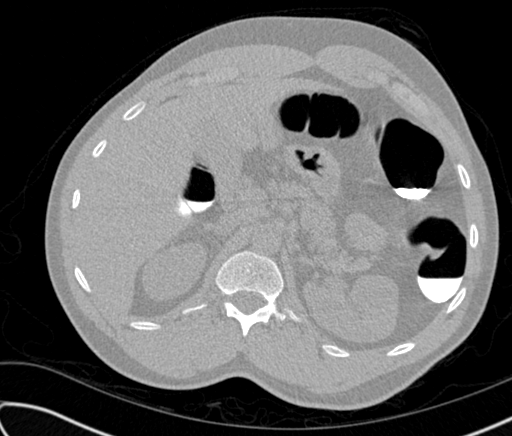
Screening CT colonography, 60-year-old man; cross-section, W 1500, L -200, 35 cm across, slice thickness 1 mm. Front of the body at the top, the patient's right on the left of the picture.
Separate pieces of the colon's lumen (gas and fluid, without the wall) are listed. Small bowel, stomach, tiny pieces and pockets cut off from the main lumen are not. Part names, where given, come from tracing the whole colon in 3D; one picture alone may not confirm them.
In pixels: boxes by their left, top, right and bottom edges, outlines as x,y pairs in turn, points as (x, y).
Position: supine (lying on the back), as the fluid layers on the back side.
The slice lies about 12 cm above the iliac crests. 4 separate pieces of colon lumen.
Right colic (hepatic) flexure, on the patient's right, at (l=182, t=168, r=213, b=214): 1.8 cm wide, 30% of it is fluid, tagged (830 HU), up to 12 mm deep, fluid at (l=182, t=198, r=211, b=214). Transverse colon, on the patient's left, at (l=281, t=94, r=358, b=137): 2.4 cm wide, gas only. Transverse colon, on the patient's left, at (l=380, t=119, r=443, b=198): 3.9 cm wide, about 10% fluid, tagged bright, near 2510 HU, up to 9 mm deep, fluid at (l=395, t=186, r=428, b=198). Descending colon, on the patient's left, at (l=410, t=218, r=465, b=301): 2.8 cm wide, about 30% fluid, tagged (1040 HU), up to 18 mm deep, fluid at (l=418, t=275, r=461, b=301).
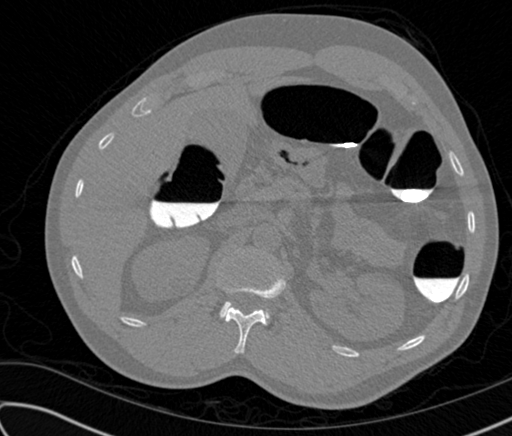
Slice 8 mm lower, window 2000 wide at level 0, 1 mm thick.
The open lumen of the colon shows in 5 places.
Right colic (hepatic) flexure, on the patient's right, at (l=152, t=145, r=223, b=227): 3.5 cm wide, 35% of it is fluid, tagged bright, near 980 HU, up to 20 mm deep, fluid at (l=152, t=199, r=217, b=227). Transverse colon, on the patient's left, at (l=262, t=85, r=376, b=147): 3.8 cm wide, under 5% fluid, contrast-tagged, about 2070 HU, up to 4 mm deep, fluid at (l=335, t=142, r=356, b=147). Transverse colon, on the patient's left, at (l=360, t=130, r=393, b=178): 2.0 cm wide, gas only. Transverse colon, on the patient's left, at outline (420,131,431,136,440,156,440,163,434,171,435,181,427,196,417,202,409,202,395,195,391,182,386,183,386,179,390,171,396,167,413,135): 2.9 cm wide, fluid fills about 20%, tagged bright, near 2760 HU, up to 11 mm deep, fluid at (l=392, t=187, r=430, b=202). Descending colon, on the patient's left, at (l=414, t=242, r=463, b=301): 3.2 cm wide, about 35% fluid, tagged bright, near 1030 HU, up to 18 mm deep, fluid at (l=414, t=275, r=459, b=301).
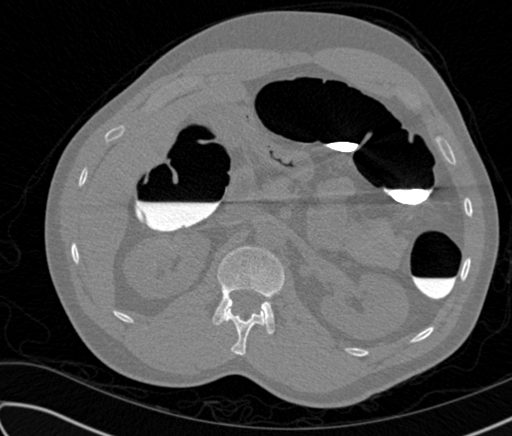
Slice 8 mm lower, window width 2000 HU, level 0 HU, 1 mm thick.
3 separate pieces of colon lumen.
Transverse colon running into the right colic (hepatic) flexure, on the patient's right, at (l=137, t=126, r=229, b=230): 3.4 cm wide, fluid fills about 30%, contrast-tagged, about 940 HU, up to 22 mm deep, fluid at (l=137, t=199, r=217, b=230). Transverse colon, on the patient's left, at outline (299,78,320,79,323,84,344,83,380,103,407,132,409,143,415,135,419,136,434,162,433,183,427,188,426,198,419,203,402,203,384,190,384,184,376,186,362,174,353,156,370,139,371,130,353,150,342,151,318,139,295,140,269,129,256,110,258,93,270,83): 4.3 cm wide, 5% of it is fluid, tagged (2940 HU), up to 13 mm deep, fluid at (l=326, t=141, r=357, b=151) and (l=384, t=186, r=428, b=204). Descending colon, on the patient's left, at (l=411, t=232, r=460, b=298): 3.3 cm wide, fluid fills about 25%, contrast-tagged, about 1000 HU, up to 16 mm deep, fluid at (l=413, t=275, r=455, b=298).